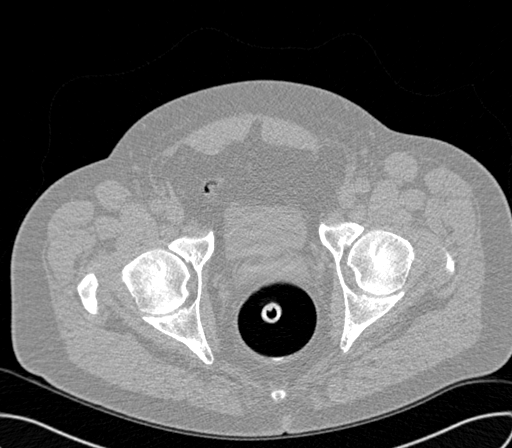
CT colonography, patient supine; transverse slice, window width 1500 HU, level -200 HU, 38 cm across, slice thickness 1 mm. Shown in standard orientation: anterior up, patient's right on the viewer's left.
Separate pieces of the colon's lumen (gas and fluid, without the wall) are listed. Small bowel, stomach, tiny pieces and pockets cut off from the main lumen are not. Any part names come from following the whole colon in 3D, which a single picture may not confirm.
Pixels: a box is [left, top, right, bottom], an outline [x, y, x, y, ...], a point [x, y].
The slice lies about 16 cm below the iliac crests. One piece of colon lumen.
Rectum, near the midline, at [238, 284, 315, 356] (without the non-lumen island at outline [271, 299, 278, 302, 283, 310, 280, 319, 274, 324, 265, 323, 261, 319, 259, 314, 262, 306]): 2.7 cm wide, gas-filled; some tagged residue lies along the wall.
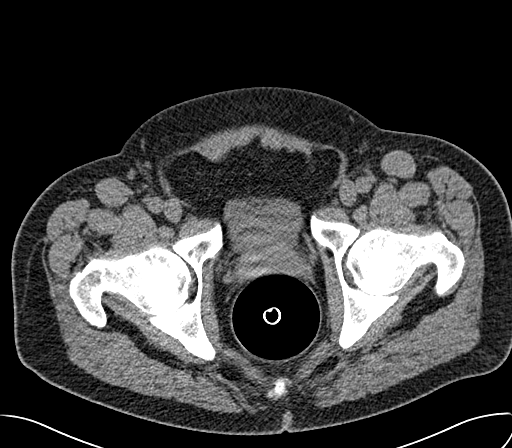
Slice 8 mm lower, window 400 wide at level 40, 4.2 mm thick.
One piece of colon lumen.
Rectum, near the midline, at [234, 278, 318, 357] (less an island that is not lumen, at outline [273, 304, 279, 307, 282, 311, 281, 321, 273, 327, 267, 325, 261, 318, 262, 311, 266, 307]): 2.7 cm wide, gas-filled; some tagged residue lies along the wall.
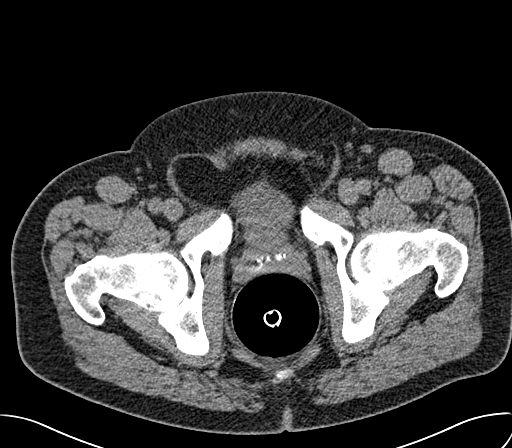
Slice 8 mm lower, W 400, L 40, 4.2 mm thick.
Colon lumen: one piece.
Rectum, near the midline, at [234, 276, 317, 355] (less an island that is not lumen, at outline [271, 307, 276, 307, 283, 315, 283, 319, 279, 328, 271, 329, 262, 322, 261, 317, 263, 312]): 2.7 cm wide, gas, with bright residue at its wall.